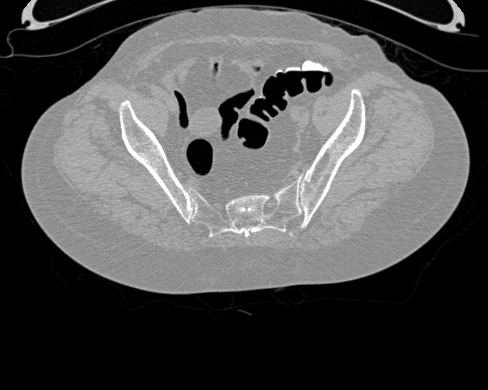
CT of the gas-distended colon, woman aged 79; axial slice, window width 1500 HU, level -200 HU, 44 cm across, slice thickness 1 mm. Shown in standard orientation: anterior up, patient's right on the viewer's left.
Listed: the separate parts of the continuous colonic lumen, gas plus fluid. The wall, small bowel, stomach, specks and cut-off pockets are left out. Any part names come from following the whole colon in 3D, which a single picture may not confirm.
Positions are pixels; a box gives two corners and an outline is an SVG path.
Position: prone, as the fluid layers on the front side.
Level: about 8 cm below the iliac crests. 3 separate pieces of colon lumen.
1. Rectosigmoid region: x1=187 y1=139 x2=211 y2=174; 2.2 cm wide; no fluid.
2. Sigmoid colon, near the midline: x1=238 y1=119 x2=267 y2=147; 1.9 cm wide; gas only.
3. Sigmoid colon, on the patient's left: outline M306 61L326 68L331 76L330 83L325 82L326 75L323 74L320 79V87L315 91H310L307 88V79L303 76L299 80L302 86L301 92L290 95L286 89L283 91L281 98L286 101L283 109L273 103L271 107L277 112L273 116L265 109H261L268 120L251 112V106L257 99H266L263 88L270 77L276 78L277 74L283 70L300 67Z; 1.9 cm wide; 15% of it is fluid, tagged (980 HU), fluid at x1=282 y1=61 x2=327 y2=73.